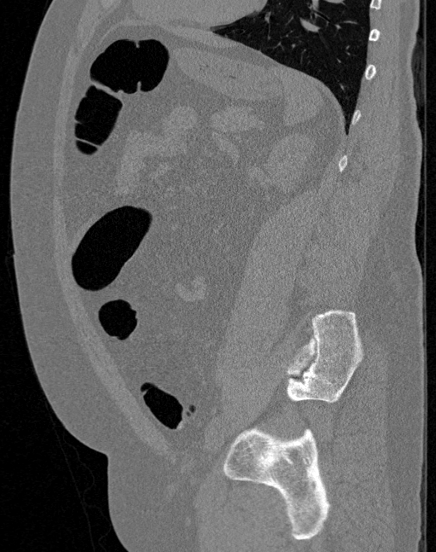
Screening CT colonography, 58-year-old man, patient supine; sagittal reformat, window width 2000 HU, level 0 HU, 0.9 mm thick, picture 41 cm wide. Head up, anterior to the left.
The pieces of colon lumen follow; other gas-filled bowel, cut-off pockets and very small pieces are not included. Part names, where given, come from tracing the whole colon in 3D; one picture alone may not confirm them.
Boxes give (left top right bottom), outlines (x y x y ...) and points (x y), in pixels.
The plane lies 6 cm left of the midline. 6 separate pieces of colon lumen.
1. Sigmoid colon: outline (123 206 148 213 150 218 146 231 109 283 97 289 82 287 73 274 72 259 77 248 97 221); 4.5 cm wide; gas only.
2. Transverse colon: (75 86 121 143); 3.6 cm wide; filled with gas.
3. Transverse colon: (77 141 96 153); 0.9 cm wide; filled with gas.
4. Left colic (splenic) flexure: (91 40 167 93); 4.2 cm wide; gas-filled, no fluid.
5. Sigmoid colon: (99 299 136 339); 3.1 cm wide; gas only.
6. Sigmoid colon: outline (146 383 172 396 180 404 180 420 175 427 171 428 159 420 146 403 144 396 148 389 146 388 142 390 141 388); 2.5 cm wide; filled with gas.